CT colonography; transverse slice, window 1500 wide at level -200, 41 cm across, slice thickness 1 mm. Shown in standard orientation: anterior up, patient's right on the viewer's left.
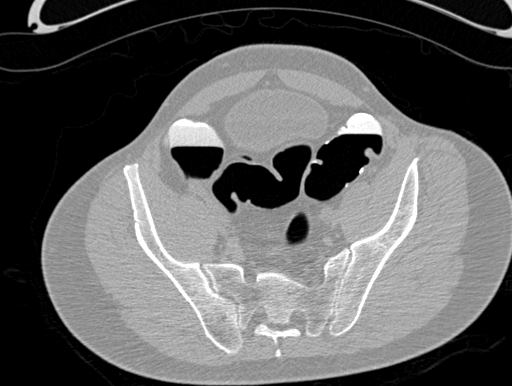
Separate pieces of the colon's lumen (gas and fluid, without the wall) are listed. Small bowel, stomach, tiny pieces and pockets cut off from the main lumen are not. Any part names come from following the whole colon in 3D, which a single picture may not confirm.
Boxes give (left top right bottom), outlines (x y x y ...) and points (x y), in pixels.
Patient prone: fluid settles along the front wall.
The slice lies about 8 cm below the iliac crests. The open lumen of the colon shows in 4 places.
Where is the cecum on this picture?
On the patient's right, (170 118 222 177), 3.9 cm wide, about 50% fluid, tagged (390 HU), up to 26 mm deep, fluid at (170 118 222 149).
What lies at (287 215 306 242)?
Upper rectum or lowest sigmoid colon, 1.4 cm wide, gas only.
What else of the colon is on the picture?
Sigmoid colon, across the midline, outline (296 146 308 147 310 155 300 177 298 193 291 200 265 207 254 204 250 198 241 200 233 190 229 198 235 208 230 211 215 195 214 183 234 163 263 167 281 182 283 177 275 168 273 159 280 152), 2.7 cm wide, filled with gas.
Sigmoid colon, on the patient's left, outline (356 113 370 114 379 123 379 152 370 146 364 148 363 155 368 161 335 194 326 199 308 195 305 181 312 170 311 165 320 166 324 162 317 157 318 151 337 138 340 128), 3.2 cm wide, 20% of it is fluid, tagged bright, near 630 HU, up to 19 mm deep, fluid at (338 113 381 136).